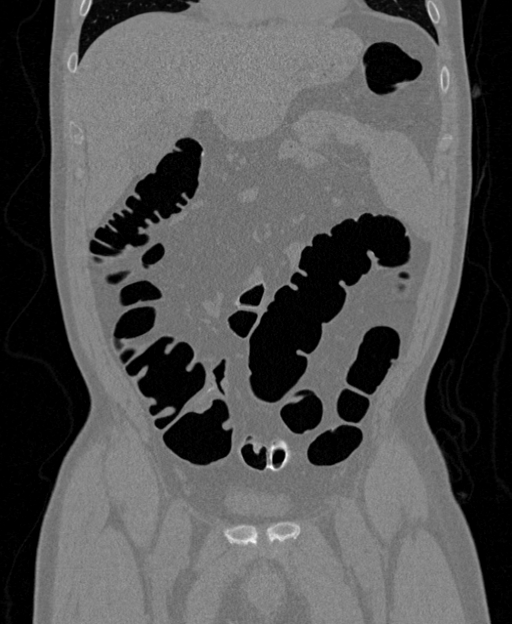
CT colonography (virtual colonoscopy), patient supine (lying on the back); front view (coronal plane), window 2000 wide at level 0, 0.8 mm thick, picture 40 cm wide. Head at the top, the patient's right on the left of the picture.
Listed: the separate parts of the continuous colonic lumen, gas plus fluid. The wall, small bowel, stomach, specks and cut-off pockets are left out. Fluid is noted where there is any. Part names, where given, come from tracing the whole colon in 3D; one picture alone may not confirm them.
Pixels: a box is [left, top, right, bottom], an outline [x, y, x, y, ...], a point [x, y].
The open lumen of the colon shows in 10 places.
1. Right colic (hepatic) flexure running into the ascending colon, on the patient's right: outline [185, 138, 196, 141, 201, 148, 192, 196, 189, 198, 182, 192, 180, 196, 186, 203, 176, 202, 180, 210, 167, 217, 157, 209, 152, 211, 157, 221, 145, 217, 145, 227, 136, 227, 136, 233, 147, 238, 143, 244, 126, 243, 118, 252, 106, 255, 91, 251, 91, 241, 115, 248, 95, 236, 98, 228, 106, 225, 112, 232, 118, 232, 109, 220, 115, 219, 114, 213, 123, 218, 122, 211, 133, 212, 126, 201, 129, 197, 141, 200, 135, 191, 138, 182, 154, 174, 166, 155, 181, 152, 176, 143]; 3.1 cm wide.
2. Ascending colon, on the patient's right: [121, 350, 133, 362]; 0.6 cm wide.
3. Cecum-ascending junction, on the patient's right: outline [162, 337, 172, 338, 164, 346, 165, 355, 180, 342, 191, 348, 192, 357, 184, 369, 190, 372, 199, 363, 204, 371, 204, 381, 177, 414, 160, 428, 155, 421, 171, 416, 176, 408, 168, 405, 152, 414, 150, 407, 155, 406, 157, 400, 145, 396, 138, 383, 149, 366, 142, 366, 135, 374, 129, 374, 126, 367]; 3.3 cm wide.
4. Cecum, on the patient's right: outline [215, 400, 224, 403, 228, 414, 221, 422, 221, 427, 226, 431, 231, 429, 230, 448, 226, 455, 204, 464, 195, 463, 167, 446, 163, 438, 166, 431, 187, 413, 202, 414]; 3.8 cm wide.
5. Sigmoid colon, on the patient's left: outline [365, 213, 392, 217, 401, 223, 409, 244, 407, 259, 401, 264, 384, 265, 368, 248, 368, 270, 350, 285, 342, 279, 338, 281, 345, 293, 344, 300, 338, 312, 320, 324, 314, 348, 309, 352, 295, 350, 297, 356, 306, 359, 304, 371, 279, 399, 270, 402, 258, 397, 250, 381, 250, 338, 269, 304, 284, 286, 298, 290, 291, 281, 294, 274, 308, 276, 299, 264, 303, 250, 313, 246, 314, 237, 331, 237, 334, 226, 347, 219, 357, 222]; 4.4 cm wide.
6. Sigmoid colon, on the patient's left: [281, 390, 321, 432]; 2.2 cm wide.
7. Sigmoid colon, on the patient's left: [308, 425, 361, 464]; 2.5 cm wide.
8. Sigmoid colon, on the patient's left: [338, 389, 368, 421]; 2.1 cm wide.
9. Sigmoid colon, on the patient's left: outline [375, 327, 392, 329, 397, 334, 399, 342, 396, 358, 389, 360, 390, 365, 383, 378, 369, 393, 350, 384, 347, 377, 357, 359, 364, 336]; 2.7 cm wide.
10. Splenic flexure, on the patient's left: [364, 43, 421, 93]; 3.2 cm wide.